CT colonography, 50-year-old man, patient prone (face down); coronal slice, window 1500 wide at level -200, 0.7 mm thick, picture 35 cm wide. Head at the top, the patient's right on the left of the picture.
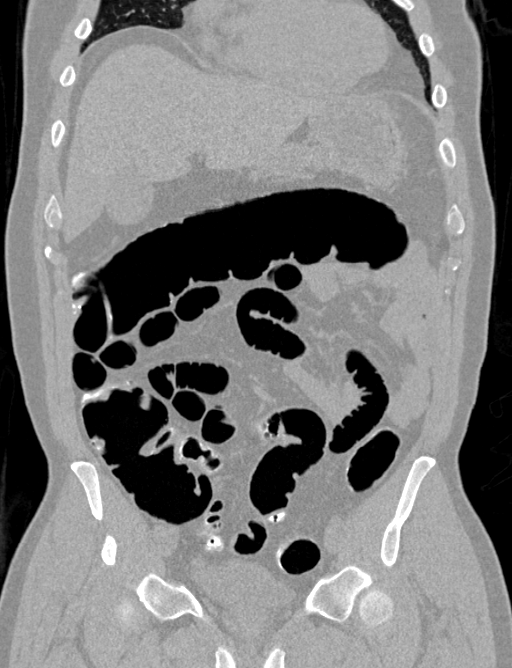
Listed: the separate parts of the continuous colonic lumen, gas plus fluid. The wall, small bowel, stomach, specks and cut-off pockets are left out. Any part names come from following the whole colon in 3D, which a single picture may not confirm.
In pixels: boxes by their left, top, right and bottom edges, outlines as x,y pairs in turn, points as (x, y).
The open lumen of the colon shows in 5 places.
1. Transverse colon, across the midline: outline (315,189,352,192,384,205,404,227,406,243,402,253,372,268,367,261,341,261,332,243,328,253,315,262,299,262,293,250,287,257,272,258,254,278,238,278,231,269,223,279,194,280,190,276,180,292,167,293,167,306,149,310,129,330,119,334,113,330,111,303,100,280,104,341,95,351,83,349,75,341,75,325,91,295,77,294,88,288,95,292,97,288,89,282,97,278,96,273,138,237,169,223,181,225,191,216,221,211,274,193); 4.7 cm wide; gas, with bright residue at its wall.
2. Cecum near the ascending colon, on the patient's right: outline (136,388,142,391,138,396,142,410,148,411,154,398,164,406,167,417,166,423,142,443,137,454,148,457,172,447,172,461,185,465,186,473,193,476,192,491,197,497,202,492,198,478,205,476,208,480,211,496,203,511,193,518,177,523,141,508,135,493,129,492,112,471,120,464,107,463,103,456,107,452,106,441,95,433,90,437,87,431,83,416,86,405,106,402,114,390,132,392); 3.8 cm wide; gas only.
3. Sigmoid colon, near the midline: outline (288,410,308,410,320,419,324,428,322,453,302,473,292,472,294,485,291,491,284,493,286,504,262,513,250,496,251,482,259,463,275,447,302,444,298,435,286,431,280,416,276,433,269,430,269,420,274,414); 2.6 cm wide; no fluid.
4. Sigmoid colon, on the patient's left: (l=281, t=541, r=319, b=573); 2.1 cm wide; gas-filled; some tagged residue lies along the wall.
5. Junction of the sigmoid and descending colon, on the patient's left: outline (381,432,391,432,398,440,392,460,381,475,373,479,366,488,356,490,348,476,352,466,352,458,361,447); 2.2 cm wide; gas only.